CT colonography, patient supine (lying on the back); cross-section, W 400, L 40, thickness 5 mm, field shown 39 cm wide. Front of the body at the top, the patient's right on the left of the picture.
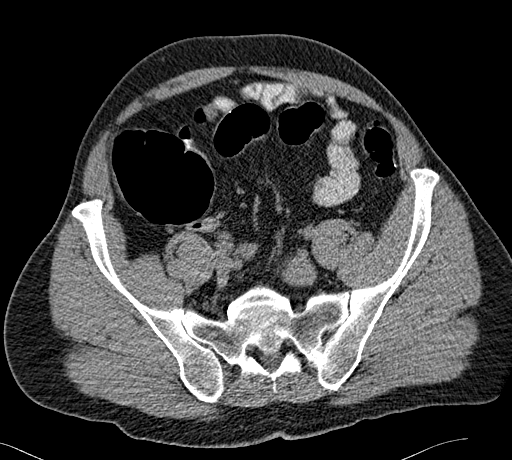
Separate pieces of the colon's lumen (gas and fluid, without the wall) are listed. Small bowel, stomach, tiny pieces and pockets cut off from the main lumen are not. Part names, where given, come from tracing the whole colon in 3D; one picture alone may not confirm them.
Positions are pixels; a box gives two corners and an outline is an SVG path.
The slice lies about 7 cm below the top of the iliac crests. Colon lumen: 4 pieces.
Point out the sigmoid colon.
Near the midline, outline M246 105H252L262 111L267 124L259 135L249 134L248 141H244L236 152L224 154L216 146V137L220 125L232 111Z, 2.2 cm wide, no fluid; on the patient's left, x1=280 y1=103 x2=322 y2=143, 2.4 cm wide, gas only; on the patient's left, outline M377 129L382 130L389 138L388 152L393 170L388 174L384 175L378 174V169L382 161L374 157V155L378 153L380 154L383 148H368L366 147L365 143V141Z, 1.3 cm wide, filled with gas.
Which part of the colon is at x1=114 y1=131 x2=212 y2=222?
Cecum, 5.3 cm wide, no fluid.